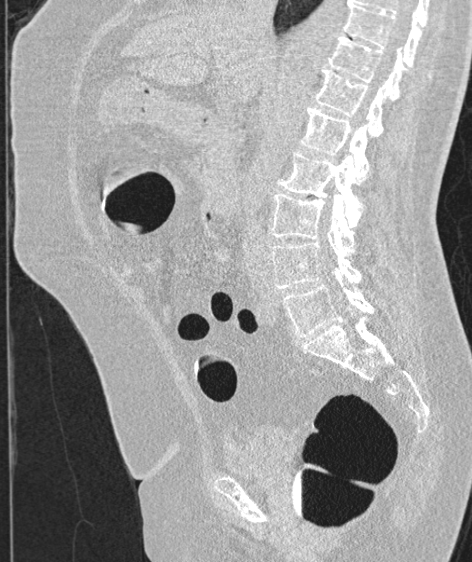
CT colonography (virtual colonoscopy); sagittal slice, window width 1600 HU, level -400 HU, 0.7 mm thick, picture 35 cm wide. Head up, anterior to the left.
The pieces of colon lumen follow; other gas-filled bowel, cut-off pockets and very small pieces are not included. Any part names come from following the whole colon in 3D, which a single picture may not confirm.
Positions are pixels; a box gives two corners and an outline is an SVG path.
Position: prone, as the fluid layers on the anterior side.
The plane lies in the midline. 3 separate pieces of colon lumen.
Colon at x1=105 y1=173 x2=174 y2=232: 3.8 cm wide, gas, with bright residue at its wall. Colon at x1=194 y1=359 x2=236 y2=401: 2.6 cm wide, fluid fills about 5%, tagged bright, near 740 HU, up to 5 mm deep, fluid at x1=194 y1=364 x2=200 y2=377. Colon at x1=292 y1=395 x2=396 y2=525: 5.4 cm wide, about 5% fluid, tagged (640 HU), up to 10 mm deep, fluid at x1=292 y1=471 x2=304 y2=517.